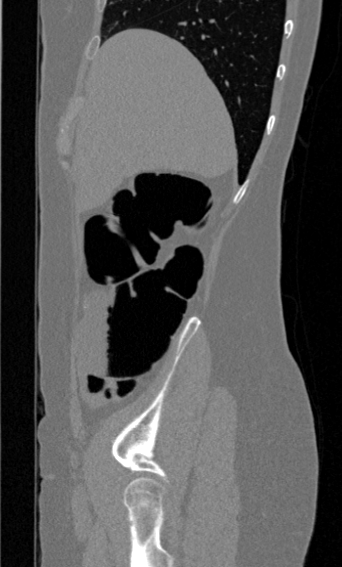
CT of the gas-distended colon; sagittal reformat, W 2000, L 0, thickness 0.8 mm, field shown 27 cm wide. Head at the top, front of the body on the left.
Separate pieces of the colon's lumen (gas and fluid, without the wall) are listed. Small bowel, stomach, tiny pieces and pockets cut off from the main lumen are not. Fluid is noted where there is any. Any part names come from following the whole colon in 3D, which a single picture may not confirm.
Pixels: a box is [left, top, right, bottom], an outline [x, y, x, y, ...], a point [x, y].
The fluid lies against the front wall of the bowel, so the patient is prone.
The plane lies 10 cm right of the midline. Colon lumen: 2 pieces.
| Part | Place | Width | Content |
| --- | --- | --- | --- |
| stretch from the ascending colon to the cecum | outline [183, 246, 199, 251, 202, 270, 188, 298, 169, 286, 163, 287, 186, 302, 162, 354, 146, 371, 133, 376, 110, 376, 106, 382, 93, 382, 84, 373, 77, 374, 76, 370, 82, 368, 77, 357, 84, 350, 78, 343, 80, 329, 97, 310, 96, 306, 87, 306, 87, 294, 110, 294, 126, 282, 129, 296, 135, 298, 133, 279, 150, 270, 162, 270, 175, 256, 175, 250] | 5.9 cm | fluid fills about 25%, not tagged, about 20 HU, up to 32 mm deep, fluid at [76, 292, 116, 382] |
| transverse colon running into the right colic (hepatic) flexure | outline [145, 173, 178, 175, 202, 183, 210, 192, 205, 205, 210, 207, 194, 223, 175, 220, 166, 237, 161, 238, 150, 229, 149, 235, 159, 246, 154, 260, 146, 262, 130, 244, 138, 270, 117, 281, 105, 274, 105, 284, 101, 284, 88, 271, 85, 225, 99, 215, 111, 232, 124, 237, 120, 217, 113, 211, 113, 199, 121, 190, 128, 190, 135, 197, 135, 179] | 3.9 cm | gas |